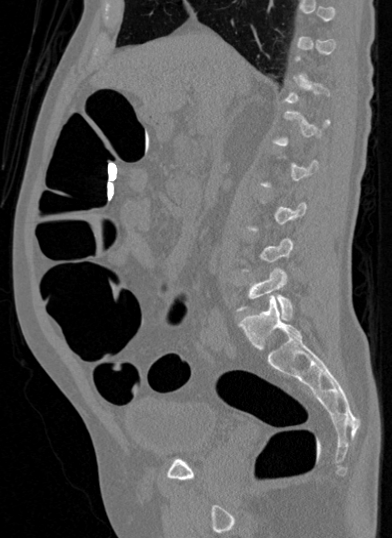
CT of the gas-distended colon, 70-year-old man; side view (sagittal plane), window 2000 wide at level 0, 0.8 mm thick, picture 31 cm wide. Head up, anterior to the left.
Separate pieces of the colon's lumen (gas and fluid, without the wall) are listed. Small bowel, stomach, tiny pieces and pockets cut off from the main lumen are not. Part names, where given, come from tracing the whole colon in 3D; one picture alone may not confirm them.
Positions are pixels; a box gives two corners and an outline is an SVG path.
Patient supine: fluid settles along the back wall.
The plane lies 2 cm right of the midline. Colon lumen: 10 pieces.
1. Colon: x1=36 y1=220 x2=95 y2=259; 3.1 cm wide; gas-filled, no fluid.
2. Colon: outline M76 113L114 158L106 160L116 168L111 181L113 194L100 206L43 213L39 207L45 191L72 197L48 187L46 176L63 126Z; 4.5 cm wide; about 5% fluid, contrast-tagged, about 2540 HU, up to 9 mm deep, fluid at x1=106 y1=162 x2=116 y2=199.
3. Colon: x1=40 y1=261 x2=140 y2=361; 4.9 cm wide; no fluid.
4. Colon: outline M104 89L121 94L131 106L137 121L148 130V152L135 161H126L119 156L110 140L86 111L87 99Z; 3.0 cm wide; under 5% fluid, contrast-tagged, about 760 HU, up to 4 mm deep, fluid at x1=144 y1=129 x2=148 y2=143.
5. Colon: x1=94 y1=363 x2=138 y2=404; 2.4 cm wide; gas-filled, no fluid.
6. Colon: x1=104 y1=220 x2=115 y2=248; 0.9 cm wide; no fluid.
7. Colon: x1=148 y1=354 x2=189 y2=391; 2.6 cm wide; filled with gas.
8. Colon: x1=169 y1=300 x2=185 y2=323; 1.0 cm wide; no fluid.
9. Colon: outline M232 371L253 374L276 386L304 409L306 419L296 424L277 426L228 404L218 394L217 383L222 375Z; 2.9 cm wide; gas-filled, no fluid.
10. Rectum: x1=255 y1=430 x2=320 y2=478; 3.4 cm wide; fluid fills about 5%, contrast-tagged, about 560 HU, up to 5 mm deep, fluid at x1=315 y1=438 x2=320 y2=461.